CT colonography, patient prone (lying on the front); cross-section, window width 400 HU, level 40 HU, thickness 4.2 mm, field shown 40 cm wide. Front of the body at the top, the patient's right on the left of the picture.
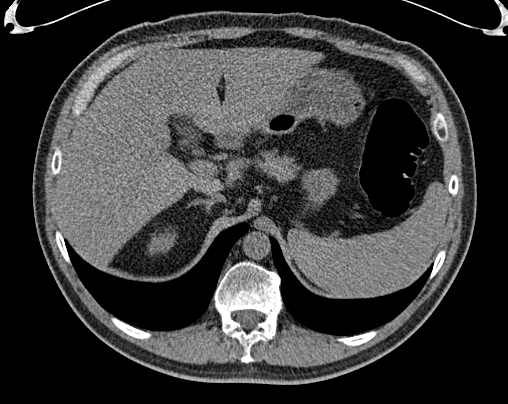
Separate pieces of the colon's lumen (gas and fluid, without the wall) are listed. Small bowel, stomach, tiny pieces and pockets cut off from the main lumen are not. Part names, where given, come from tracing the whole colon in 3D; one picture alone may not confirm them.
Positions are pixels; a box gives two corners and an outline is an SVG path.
Height: about 19 cm above the iliac crests. Colon lumen: one piece.
Left colic (splenic) flexure, on the patient's left, at outline M391 100L402 101L409 107L427 138L423 147L415 146L418 153L413 150L407 153L414 158L411 161L414 168L411 174L403 170L400 175L409 181L412 192L401 206L403 209L394 214L391 212L400 207L377 208L361 181L375 117L379 107Z: 3.7 cm wide, no fluid.
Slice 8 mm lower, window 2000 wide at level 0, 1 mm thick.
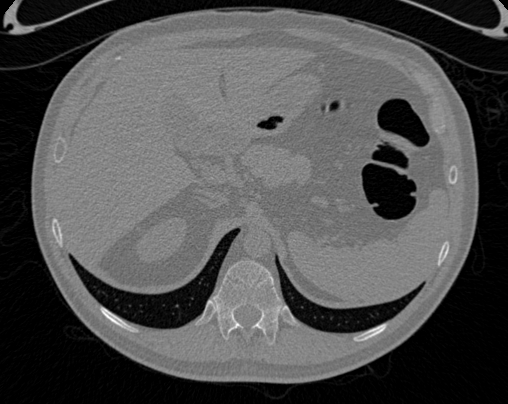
3 separate pieces of colon lumen.
Left colic (splenic) flexure, on the patient's left, at x1=362 y1=164 x2=415 y2=218: 2.8 cm wide, no fluid. Left colic (splenic) flexure, on the patient's left, at outline M379 145L391 147L395 151L400 152L406 158V166L403 167L395 163L374 159L373 154L374 152L380 150V147L378 146Z: 1.2 cm wide, gas-filled, no fluid. Left colic (splenic) flexure, on the patient's left, at outline M395 99L406 101L418 117L428 136L425 144L417 145L405 136L380 126L378 122L379 110L386 102Z: 2.5 cm wide, no fluid.
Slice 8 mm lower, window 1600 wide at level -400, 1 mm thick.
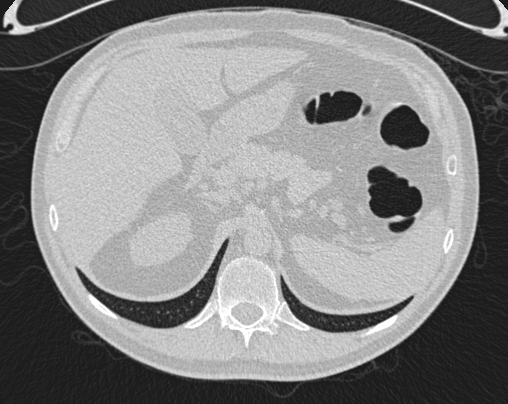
4 separate pieces of colon lumen.
Transverse colon, on the patient's left, at x1=305 y1=91 x2=361 y2=123: 2.1 cm wide, filled with gas. Descending colon near the left colic (splenic) flexure, on the patient's left, at x1=368 y1=167 x2=421 y2=217: 3.0 cm wide, filled with gas. Left colic (splenic) flexure, on the patient's left, at x1=381 y1=106 x2=428 y2=148: 2.9 cm wide, no fluid. Descending colon, on the patient's left, at x1=390 y1=217 x2=413 y2=231: 0.7 cm wide, filled with gas.